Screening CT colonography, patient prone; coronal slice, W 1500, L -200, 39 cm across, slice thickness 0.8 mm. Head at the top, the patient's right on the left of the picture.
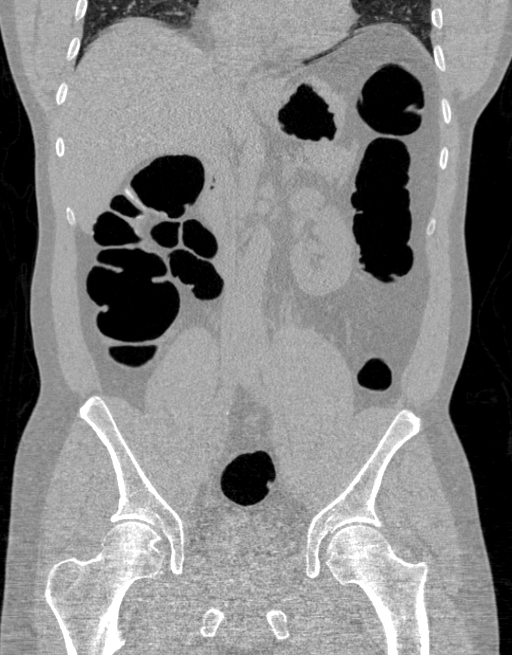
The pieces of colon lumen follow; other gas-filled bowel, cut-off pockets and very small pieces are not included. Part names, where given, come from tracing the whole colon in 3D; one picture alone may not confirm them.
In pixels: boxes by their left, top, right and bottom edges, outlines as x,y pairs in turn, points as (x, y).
Colon lumen: 9 pieces.
1. Cecum near the ascending colon, on the patient's right: (l=87, t=249, r=178, b=341); 4.6 cm wide; gas-filled, no fluid.
2. Ascending colon near the hepatic flexure, on the patient's right: (l=94, t=212, r=138, b=244); 2.2 cm wide; gas-filled, no fluid.
3. Cecum, on the patient's right: (l=110, t=346, r=154, b=365); 1.4 cm wide; gas-filled, no fluid.
4. Hepatic flexure running into the ascending colon, on the patient's right: outline (117,196,123,196,139,211,138,213,134,216,129,216,113,209,111,203,112,200); 1.2 cm wide; filled with gas.
5. Hepatic flexure, on the patient's right: (l=131, t=156, r=203, b=217); 3.9 cm wide; no fluid.
6. Upper rectum or lowest sigmoid colon, near the midline: (l=221, t=452, r=274, b=505); 3.3 cm wide; gas-filled, no fluid.
7. Transverse colon, on the patient's left: (l=351, t=138, r=412, b=280); 4.0 cm wide; filled with gas.
8. Left colic (splenic) flexure, on the patient's left: (l=358, t=66, r=423, b=134); 3.5 cm wide; filled with gas.
9. Descending colon, on the patient's left: (l=358, t=359, r=390, b=388); 2.1 cm wide; no fluid.